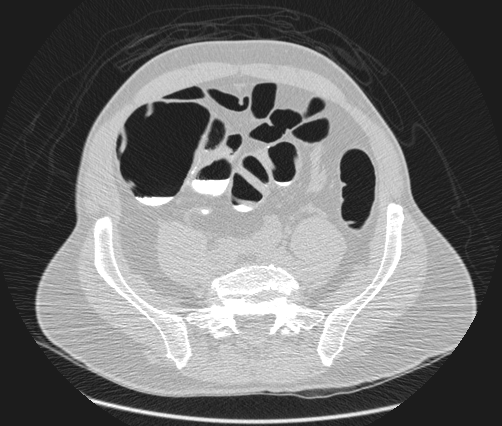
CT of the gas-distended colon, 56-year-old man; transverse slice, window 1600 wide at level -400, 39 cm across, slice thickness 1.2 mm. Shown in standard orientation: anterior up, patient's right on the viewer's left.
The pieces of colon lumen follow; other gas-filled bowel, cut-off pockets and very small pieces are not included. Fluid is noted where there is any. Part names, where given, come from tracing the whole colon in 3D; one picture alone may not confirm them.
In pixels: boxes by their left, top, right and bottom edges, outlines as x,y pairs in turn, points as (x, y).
The fluid lies against the posterior wall of the bowel, so the patient is supine (face up).
Height: about 4 cm below the iliac crests. Colon lumen: 7 pieces.
Ascending colon near the cecum, on the patient's right, at (l=120, t=102, r=209, b=205): 5.2 cm wide, about 5% fluid, tagged bright, near 940 HU, up to 9 mm deep, fluid at (l=136, t=195, r=172, b=205). Cecum, on the patient's right, at (l=194, t=160, r=229, b=194): 2.2 cm wide, 50% of it is fluid, contrast-tagged, about 980 HU, up to 13 mm deep, fluid at (l=194, t=178, r=228, b=194). Upper cecum or lowest ascending colon, on the patient's right, at outline (215,120,219,121,222,124,223,133,216,144,212,147,206,147,208,146,207,145,210,140,209,135): 1.0 cm wide. Sigmoid colon, near the midline, at outline (235,174,239,175,261,195,261,197,258,200,247,199,247,210,245,211,241,211,235,208,235,204,233,202,234,201,237,205,239,205,244,201,243,198,237,197,232,193): 1.4 cm wide, 20% of it is fluid, tagged (890 HU), up to 9 mm deep, fluid at (l=235, t=200, r=247, b=211). Sigmoid colon, near the midline, at outline (250,156,255,158,264,169,267,176,266,181,260,179,244,166,244,160): 1.1 cm wide. Sigmoid colon, on the patient's left, at (l=269, t=142, r=295, b=181): 1.7 cm wide, gas, with bright residue at its wall. Junction of the sigmoid and descending colon, on the patient's left, at (l=341, t=149, r=374, b=227): 2.5 cm wide.